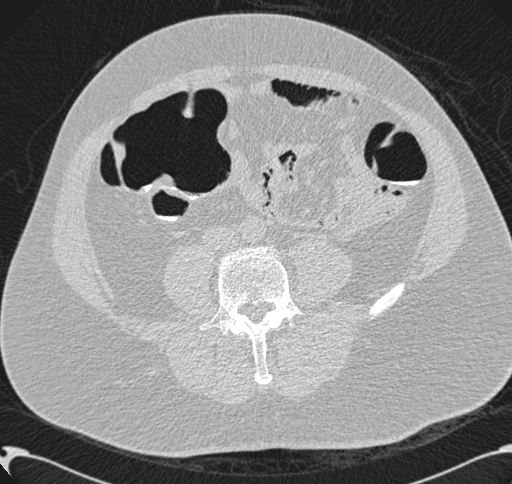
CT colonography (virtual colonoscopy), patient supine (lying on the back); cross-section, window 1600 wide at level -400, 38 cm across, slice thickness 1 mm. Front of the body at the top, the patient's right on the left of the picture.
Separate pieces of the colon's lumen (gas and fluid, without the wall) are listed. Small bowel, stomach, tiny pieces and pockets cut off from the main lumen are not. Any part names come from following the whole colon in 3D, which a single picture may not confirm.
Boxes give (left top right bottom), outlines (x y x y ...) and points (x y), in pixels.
Height: at the iliac crests. The open lumen of the colon shows in 3 places.
1. Colonic loop, on the patient's right: outline (107 144 110 146 113 154 112 157 114 160 114 167 116 170 119 184 110 184 104 179 101 172 102 152); 1.1 cm wide; gas only.
2. Colonic loop, on the patient's right: (114 89 230 199); 4.9 cm wide; under 5% fluid, contrast-tagged, about 250 HU, up to 6 mm deep, fluid at (143 183 152 190) and (191 192 205 199).
3. Colonic loop, on the patient's left: (365 123 425 184); 3.1 cm wide; under 5% fluid, tagged (740 HU), up to 4 mm deep, fluid at (402 180 418 184).
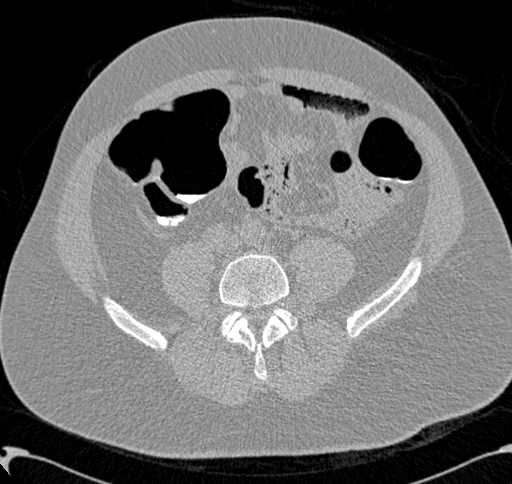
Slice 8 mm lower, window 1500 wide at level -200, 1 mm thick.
The open lumen of the colon shows in 3 places.
1. Colonic loop, on the patient's right: outline (212 89 220 91 228 101 226 121 217 136 225 173 203 197 192 202 177 197 161 178 164 168 155 156 149 171 137 181 111 159 110 146 128 123 152 110 172 112 179 97); 4.7 cm wide; under 5% fluid, tagged bright, near 990 HU, up to 7 mm deep, fluid at (177 193 205 202).
2. Colonic loop, on the patient's left: (331 151 350 171); 1.4 cm wide; gas-filled, no fluid.
3. Colonic loop, on the patient's left: (359 118 421 183); 3.7 cm wide; fluid fills about 5%, tagged bright, near 360 HU, up to 6 mm deep, fluid at (379 176 409 183).
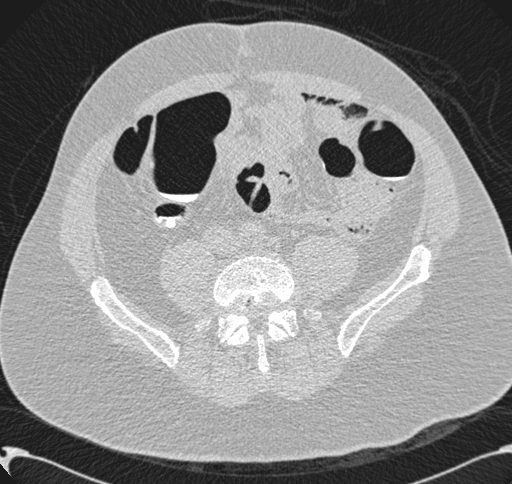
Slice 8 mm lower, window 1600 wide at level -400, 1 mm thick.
4 separate pieces of colon lumen.
1. Colonic loop, on the patient's right: outline (147 115 152 117 147 141 138 161 138 166 134 171 128 173 122 170 115 162 114 152 123 133 129 128 132 128 132 130 137 133 139 129 138 122); 2.0 cm wide; filled with gas.
2. Colonic loop, on the patient's right: (154 92 230 201); 4.4 cm wide; about 5% fluid, contrast-tagged, about 910 HU, up to 7 mm deep, fluid at (161 192 197 201).
3. Colonic loop, on the patient's left: (319 139 354 176); 2.1 cm wide; no fluid.
4. Colonic loop, on the patient's left: (359 121 414 180); 3.5 cm wide; about 5% fluid, contrast-tagged, about 540 HU, up to 4 mm deep, fluid at (383 176 403 180).